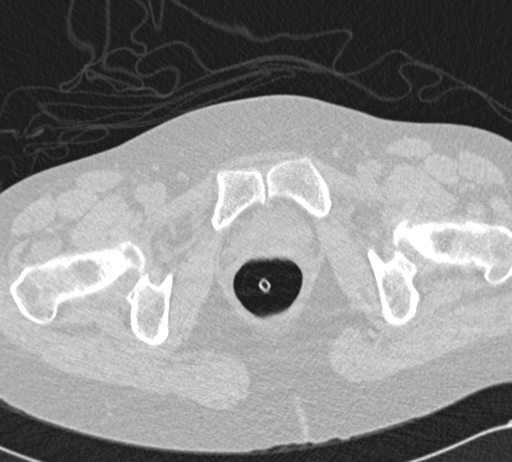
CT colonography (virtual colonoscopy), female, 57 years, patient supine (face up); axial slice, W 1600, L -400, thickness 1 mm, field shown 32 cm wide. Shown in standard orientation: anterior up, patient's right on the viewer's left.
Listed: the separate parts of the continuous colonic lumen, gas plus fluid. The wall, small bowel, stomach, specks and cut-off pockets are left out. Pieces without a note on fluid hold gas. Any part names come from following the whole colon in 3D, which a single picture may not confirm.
Pixels: a box is [left, top, right, bottom], an outline [x, y, x, y, ...], a point [x, y].
Level: about 16 cm below the iliac crests. Colon lumen: one piece.
1. Rectum, near the midline: [234, 260, 301, 314]; 3.2 cm wide.
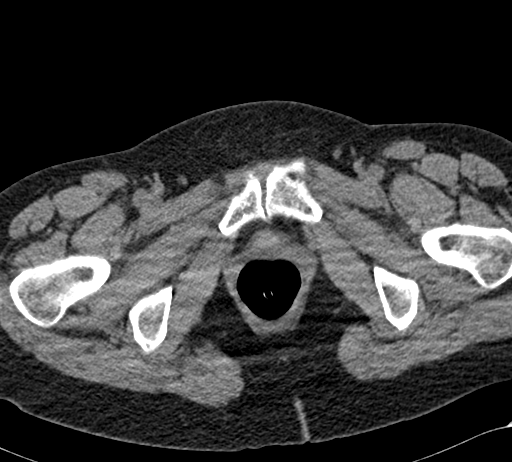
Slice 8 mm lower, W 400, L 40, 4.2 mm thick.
One piece of colon lumen.
1. Rectum, near the midline: [239, 264, 299, 315]; 3.1 cm wide.
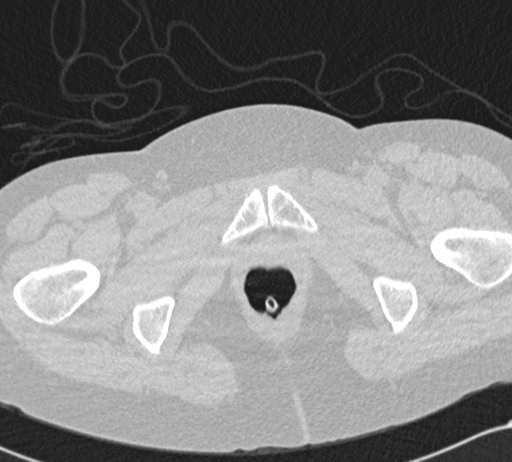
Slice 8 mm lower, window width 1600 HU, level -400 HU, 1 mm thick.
The open lumen of the colon shows in one place.
1. Rectum, near the midline: outline [258, 269, 266, 271, 284, 270, 289, 272, 292, 277, 294, 283, 293, 292, 275, 317, 271, 314, 277, 311, 279, 304, 271, 294, 268, 294, 264, 300, 265, 309, 257, 310, 250, 303, 245, 291, 248, 273]; 1.7 cm wide.